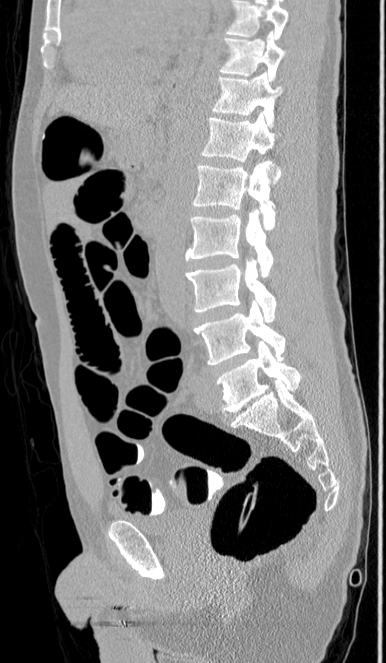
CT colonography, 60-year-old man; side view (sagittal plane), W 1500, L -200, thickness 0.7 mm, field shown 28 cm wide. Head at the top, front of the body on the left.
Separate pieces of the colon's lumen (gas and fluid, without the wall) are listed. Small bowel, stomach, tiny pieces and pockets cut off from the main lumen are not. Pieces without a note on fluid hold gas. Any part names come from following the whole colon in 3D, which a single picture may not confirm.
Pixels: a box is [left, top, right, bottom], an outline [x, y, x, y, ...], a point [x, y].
Patient supine: fluid settles along the back wall.
The plane lies 1 cm left of the midline. Colon lumen: 6 pieces.
1. Transverse colon: [42, 117, 102, 179]; 2.9 cm wide.
2. Sigmoid colon: outline [101, 433, 113, 434, 127, 443, 139, 445, 143, 450, 142, 459, 138, 463, 122, 464, 118, 470, 108, 473, 95, 441]; 2.1 cm wide; 10% of it is fluid, contrast-tagged, about 900 HU, up to 7 mm deep, fluid at [135, 445, 143, 462].
3. Sigmoid colon: [122, 476, 164, 513]; 2.2 cm wide; about 25% fluid, tagged bright, near 940 HU, up to 12 mm deep, fluid at [149, 484, 164, 512].
4. Sigmoid colon near the rectum: outline [180, 414, 194, 417, 244, 440, 250, 454, 241, 468, 223, 471, 219, 465, 208, 464, 170, 445, 162, 432, 163, 425, 168, 418]; 2.7 cm wide.
5. Sigmoid colon: [184, 467, 222, 503]; 2.1 cm wide; fluid fills about 30%, tagged bright, near 820 HU, up to 13 mm deep, fluid at [205, 470, 222, 500].
6. Rectum: outline [269, 457, 282, 460, 303, 478, 321, 497, 319, 508, 309, 514, 291, 539, 267, 552, 245, 560, 220, 554, 211, 539, 219, 501, 232, 487, 244, 483, 263, 458] (less an island that is not lumen, at outline [256, 480, 259, 483, 259, 488, 255, 508, 251, 512, 245, 528, 240, 534, 237, 535, 237, 523, 242, 507, 241, 504, 245, 494, 252, 490, 253, 488, 251, 484]); 4.1 cm wide; a little fluid, up to 5 mm deep, fluid at [315, 495, 321, 509].